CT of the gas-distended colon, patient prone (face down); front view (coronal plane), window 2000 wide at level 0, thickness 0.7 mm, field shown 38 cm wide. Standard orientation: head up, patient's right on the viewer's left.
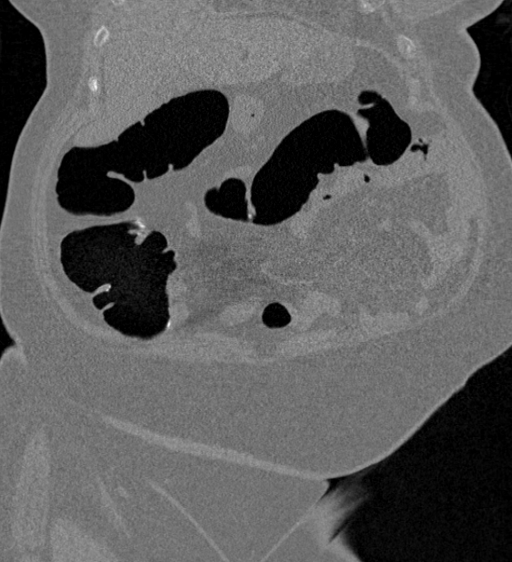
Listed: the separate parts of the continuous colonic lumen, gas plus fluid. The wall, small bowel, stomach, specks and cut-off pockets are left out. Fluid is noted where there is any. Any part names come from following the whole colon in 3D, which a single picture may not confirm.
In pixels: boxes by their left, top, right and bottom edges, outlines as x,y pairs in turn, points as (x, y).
4 separate pieces of colon lumen.
Colon, on the patient's right, at outline (200,91,219,92,226,99,228,112,222,133,191,161,178,168,169,162,165,172,150,178,144,168,141,180,109,169,105,175,128,184,133,193,129,206,117,212,76,213,60,204,56,188,66,153,73,148,98,148,117,141,136,123,144,126,146,116,171,99): 4.4 cm wide. Colon, on the patient's right, at outline (138,219,145,231,129,234,135,235,133,247,138,248,148,236,158,232,166,243,160,252,172,251,175,265,166,275,163,290,168,324,149,337,124,333,110,325,104,312,115,304,109,301,100,309,93,299,103,292,108,297,110,283,85,290,68,276,61,260,61,245,69,234,104,225,134,223): 4.2 cm wide, gas, with bright residue at its wall. Colon, near the midline, at (l=205, t=179, r=246, b=219): 2.2 cm wide. Colon, on the patient's left, at outline (363,92,384,99,408,126,410,139,404,150,395,160,384,164,375,163,369,155,346,165,334,162,331,172,316,174,315,186,293,214,272,223,254,222,257,213,251,190,255,176,283,139,312,116,332,110,347,115,362,147,368,151,370,123,359,110,377,104,363,104,359,99): 4.0 cm wide.